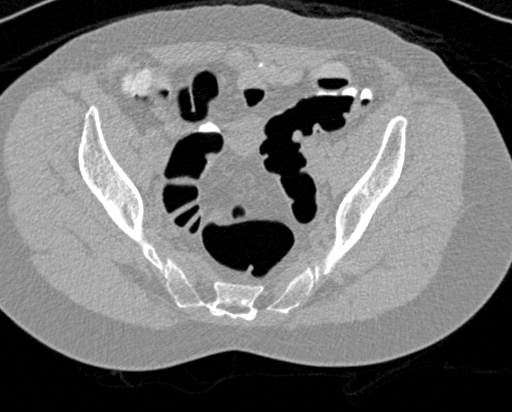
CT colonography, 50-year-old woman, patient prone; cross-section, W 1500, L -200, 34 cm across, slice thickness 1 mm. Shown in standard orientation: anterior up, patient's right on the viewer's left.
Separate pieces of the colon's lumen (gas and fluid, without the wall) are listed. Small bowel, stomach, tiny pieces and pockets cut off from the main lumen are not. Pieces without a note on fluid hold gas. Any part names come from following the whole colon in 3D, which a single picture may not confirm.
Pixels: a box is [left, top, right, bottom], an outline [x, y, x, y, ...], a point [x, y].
Level: about 9 cm below the iliac crests. The open lumen of the colon shows in 6 places.
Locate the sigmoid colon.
On the patient's right, [163, 185, 197, 211], 1.4 cm wide; on the patient's right, outline [204, 124, 211, 124, 218, 128, 218, 134, 222, 140, 220, 148, 217, 151, 208, 151, 203, 155, 205, 163, 197, 177, 182, 173, 167, 177, 165, 171, 177, 143, 197, 133, 198, 128], 2.1 cm wide, about 10% fluid, tagged bright, near 940 HU, up to 7 mm deep, fluid at [198, 124, 218, 133]; on the patient's right, [175, 206, 197, 225], 0.6 cm wide; sigmoid colon near the rectum, near the midline, [203, 221, 293, 275], 3.0 cm wide; near the midline, outline [345, 89, 354, 89, 356, 95, 351, 96, 348, 111, 341, 113, 343, 125, 327, 130, 317, 121, 309, 134, 299, 128, 291, 133, 291, 141, 299, 144, 297, 152, 305, 160, 298, 172, 306, 174, 315, 189, 314, 214, 308, 221, 299, 221, 292, 208, 295, 200, 283, 186, 282, 176, 266, 168, 264, 162, 269, 154, 260, 152, 268, 138, 266, 125, 303, 99, 343, 97], 2.0 cm wide, a little fluid, contrast-tagged, about 920 HU, up to 5 mm deep, fluid at [343, 89, 356, 96]; on the patient's left, [359, 89, 371, 103], 0.7 cm wide, about 85% fluid, tagged (1040 HU), up to 7 mm deep, fluid at [359, 89, 371, 99].
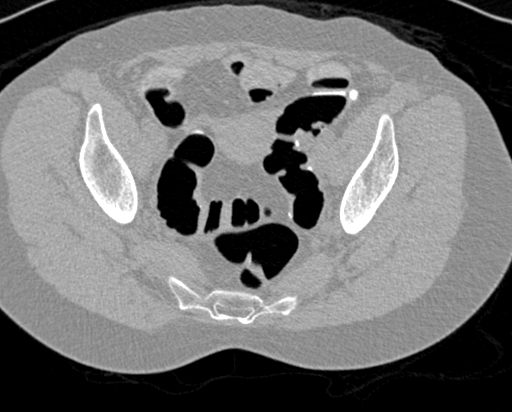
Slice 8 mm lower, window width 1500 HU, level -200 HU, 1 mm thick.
7 separate pieces of colon lumen.
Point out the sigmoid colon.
On the patient's right, outline [193, 135, 206, 137, 212, 144, 213, 152, 204, 165, 183, 161, 194, 173, 195, 185, 191, 199, 198, 207, 196, 227, 192, 233, 186, 234, 169, 226, 161, 215, 158, 208, 158, 183, 165, 164, 175, 157, 179, 145], 2.3 cm wide; on the patient's right, [205, 201, 221, 231], 0.7 cm wide; near the midline, [232, 199, 258, 225], 1.1 cm wide; near the midline, outline [276, 140, 292, 143, 291, 148, 305, 156, 306, 160, 298, 167, 302, 171, 312, 173, 317, 181, 317, 189, 322, 194, 318, 216, 315, 223, 308, 228, 294, 220, 296, 194, 288, 191, 279, 178, 286, 175, 286, 169, 283, 167, 271, 173, 265, 169, 264, 160, 273, 152, 272, 147], 1.8 cm wide, gas, with bright residue at its wall; on the patient's left, outline [318, 96, 339, 96, 345, 100, 342, 108, 329, 122, 318, 119, 312, 121, 310, 129, 307, 130, 298, 126, 292, 133, 277, 131, 277, 122, 289, 105, 303, 98], 1.7 cm wide, gas-filled; some tagged residue lies along the wall.
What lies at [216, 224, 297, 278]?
Rectosigmoid region, 2.8 cm wide.
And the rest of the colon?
Rectum near the sigmoid colon, near the midline, [241, 270, 259, 286], 0.7 cm wide.
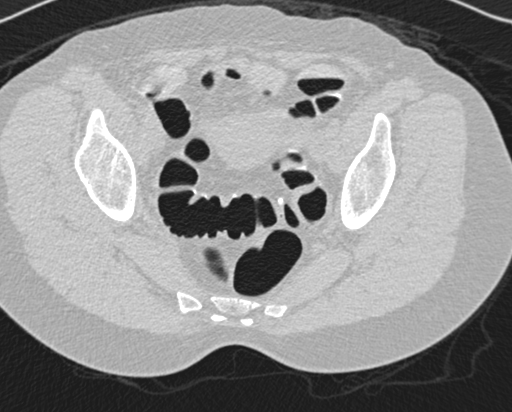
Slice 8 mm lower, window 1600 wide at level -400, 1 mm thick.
Colon lumen: 9 pieces.
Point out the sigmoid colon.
On the patient's right, [159, 191, 275, 238], 2.1 cm wide; on the patient's right, [160, 159, 197, 186], 1.6 cm wide; on the patient's right, [186, 139, 208, 160], 1.3 cm wide; near the midline, outline [289, 171, 308, 173, 313, 178, 309, 182, 299, 184, 291, 188, 282, 175, 283, 173], 1.0 cm wide; near the midline, [285, 205, 297, 226], 0.6 cm wide; near the midline, [290, 101, 314, 116], 0.8 cm wide; on the patient's left, [298, 188, 325, 219], 1.6 cm wide; on the patient's left, [317, 97, 337, 110], 0.7 cm wide.
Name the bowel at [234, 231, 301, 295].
Rectum near the sigmoid colon, 2.8 cm wide.